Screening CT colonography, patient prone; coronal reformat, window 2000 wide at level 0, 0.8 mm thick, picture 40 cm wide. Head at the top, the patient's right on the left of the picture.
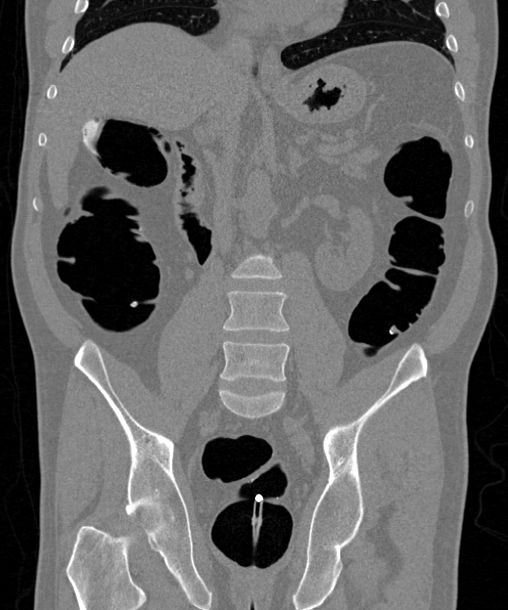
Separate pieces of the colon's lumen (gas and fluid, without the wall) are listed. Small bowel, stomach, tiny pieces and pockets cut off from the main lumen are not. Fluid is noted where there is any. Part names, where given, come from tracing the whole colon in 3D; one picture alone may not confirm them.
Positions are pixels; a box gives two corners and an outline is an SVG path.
7 separate pieces of colon lumen.
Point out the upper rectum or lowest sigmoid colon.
Near the midline, x1=202 y1=435 x2=271 y2=481, 3.2 cm wide.
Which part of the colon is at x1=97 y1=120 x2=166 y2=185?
Transverse colon running into the hepatic flexure, 3.9 cm wide.
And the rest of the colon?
Ascending colon near the cecum, on the patient's right, outline M96 188L105 191L99 195L102 200H122L135 209V214L125 215L138 227L129 230L136 234L133 237L137 242L150 246L154 255L151 262L159 274L156 296L140 302L153 305L152 310L144 320L123 331L104 328L96 321L82 301L95 300L73 290L58 272L59 261H76L74 256L59 255L60 235L67 224L94 215L83 209V200Z, 5.6 cm wide, gas-filled; some tagged residue lies along the wall.
Rectum, near the midline, outline M276 466L286 484L279 495L253 499L251 545L253 553L264 519L263 504L267 503L283 507L290 516L286 549L265 567L256 565L254 560L249 565H241L216 546L212 538L213 526L227 507L248 498L240 494L243 485L252 483Z, 3.1 cm wide, under 5% fluid, tagged bright, near 3030 HU, fluid at x1=255 y1=495 x2=263 y2=499.
Descending colon near the sigmoid colon, on the patient's left, outline M392 268L417 276H431L435 281L428 301L419 313L414 314L417 318L409 321L403 331L393 323L388 333L396 336L369 354L367 350L375 346L353 340L349 335V321L360 301L378 282H385L395 291L401 290L386 277V272Z, 3.1 cm wide.
Descending colon running into the left colic (splenic) flexure, on the patient's left, x1=384 y1=137 x2=451 y2=217, 4.3 cm wide.
Descending colon, on the patient's left, x1=389 y1=217 x2=444 y2=273, 3.6 cm wide.